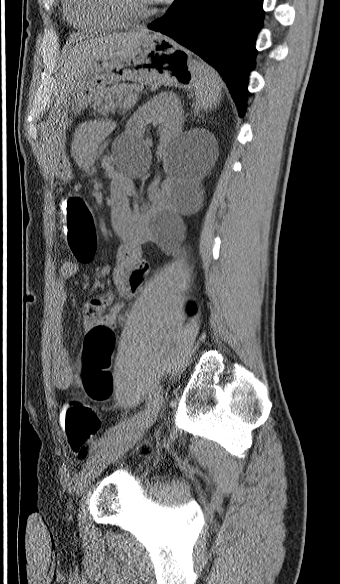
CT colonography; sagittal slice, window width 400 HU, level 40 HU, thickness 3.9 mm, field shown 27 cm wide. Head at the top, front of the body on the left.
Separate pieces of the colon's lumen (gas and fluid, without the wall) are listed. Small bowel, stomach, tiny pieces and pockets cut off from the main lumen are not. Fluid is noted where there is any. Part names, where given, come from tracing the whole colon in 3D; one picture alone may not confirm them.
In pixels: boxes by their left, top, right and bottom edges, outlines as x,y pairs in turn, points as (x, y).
The fluid lies against the anterior wall of the bowel, so the patient is prone (lying on the front).
The plane lies 5 cm left of the midline. Colon lumen: 3 pieces.
1. Sigmoid colon: outline (77,406,89,409,98,420,99,424,98,427,90,432,73,449,66,428,62,426,61,415,63,408,66,408,66,410,69,411); 2.3 cm wide; 10% of it is fluid, tagged (470 HU), up to 6 mm deep, fluid at (l=61, t=408, r=68, b=426).
2. Transverse colon: (l=62, t=199, r=94, b=261); 2.3 cm wide; fluid fills about 10%, contrast-tagged, about 310 HU, up to 5 mm deep, fluid at (l=62, t=201, r=68, b=235).
3. Sigmoid colon: (l=83, t=327, r=113, b=399); 2.2 cm wide.